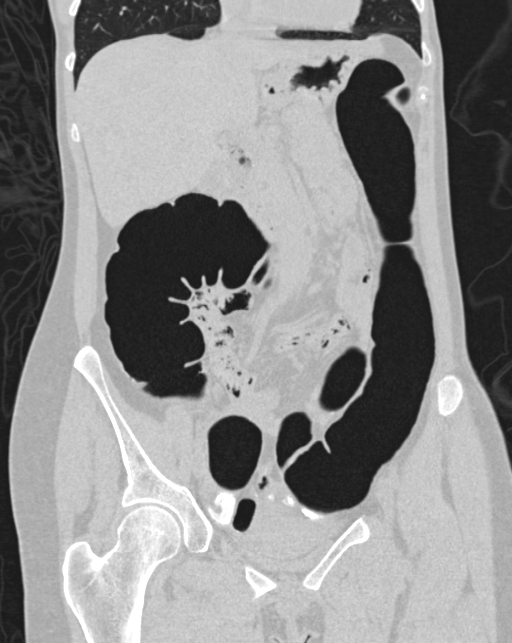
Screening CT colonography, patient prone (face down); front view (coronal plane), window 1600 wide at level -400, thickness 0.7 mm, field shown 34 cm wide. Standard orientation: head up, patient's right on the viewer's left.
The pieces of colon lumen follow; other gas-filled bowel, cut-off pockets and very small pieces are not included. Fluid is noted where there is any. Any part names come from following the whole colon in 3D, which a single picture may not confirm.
In pixels: boxes by their left, top, right and bottom edges, outlines as x,y pairs in turn, points as (x, y).
6 separate pieces of colon lumen.
1. Right colic (hepatic) flexure running into the ascending colon, on the patient's right: outline (189,193,215,199,218,207,227,201,240,205,267,246,239,286,225,285,221,266,211,285,203,274,196,288,184,276,179,278,190,292,189,297,167,299,187,306,188,314,178,324,192,322,203,342,199,358,184,362,183,367,199,363,197,373,205,379,197,395,155,395,146,389,147,381,130,375,114,349,105,317,106,270,112,255,120,249,120,232,133,216,165,203,174,207,178,198); 5.0 cm wide.
2. Cecum, near the midline: (l=209, t=416, r=261, b=488); 3.4 cm wide.
3. Transverse colon, near the midline: outline (293,413,303,413,308,419,310,439,307,443,294,450,280,466,277,455,277,442,284,419); 1.9 cm wide.
4. Transverse colon, on the patient's left: outline (395,244,410,250,421,273,431,316,432,364,408,434,377,468,366,494,350,507,317,510,298,499,286,482,285,473,317,441,331,452,325,437,327,430,364,392,373,372,373,311,381,270,387,247); 4.2 cm wide.
5. Sigmoid-descending junction, on the patient's left: outline (350,349,355,349,364,356,363,376,344,404,335,409,329,409,321,401,326,378,334,363); 2.1 cm wide.
6. Left colic (splenic) flexure running into the transverse colon, on the patient's left: outline (368,60,393,64,403,79,381,96,399,113,412,142,414,193,408,215,410,236,402,241,388,241,383,236,338,123,338,96,347,87,355,68); 4.2 cm wide.